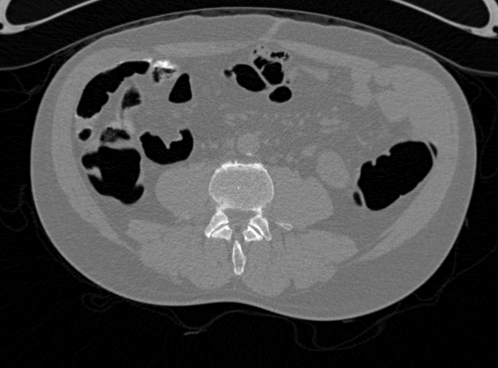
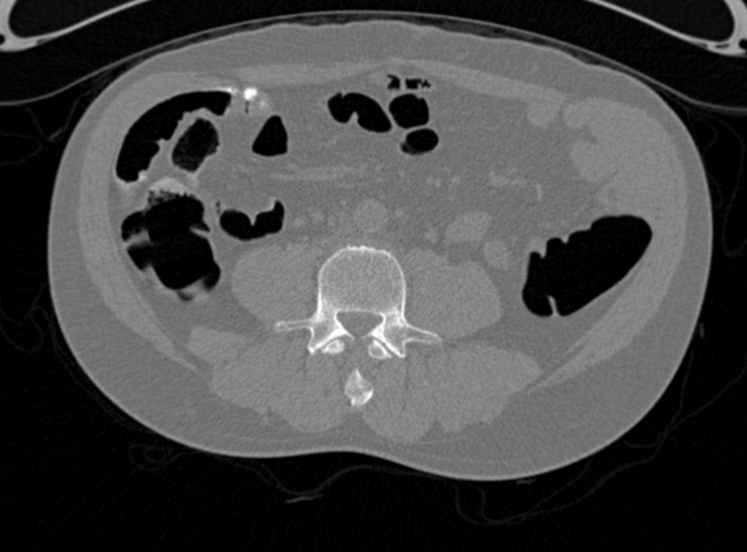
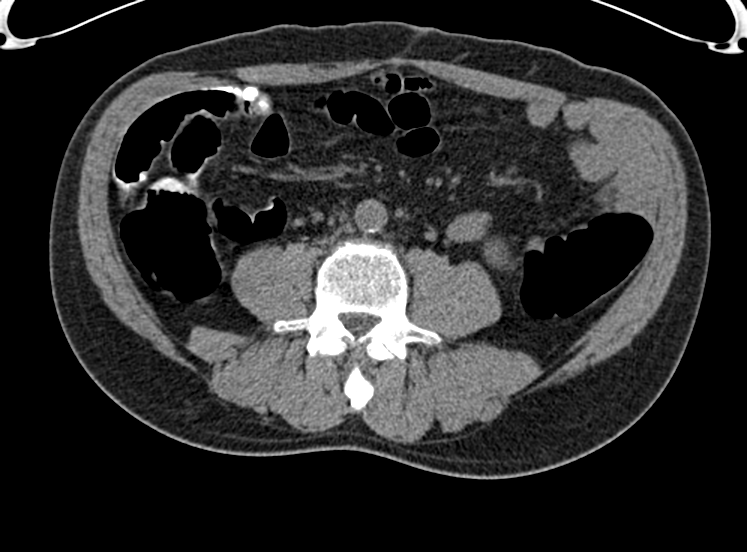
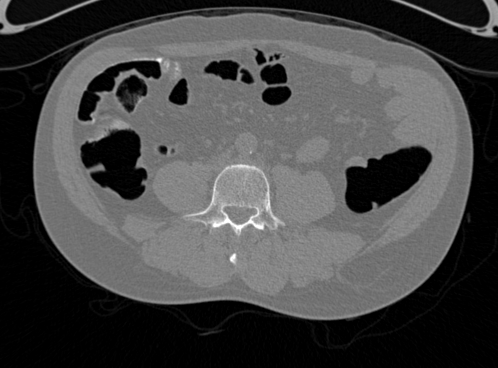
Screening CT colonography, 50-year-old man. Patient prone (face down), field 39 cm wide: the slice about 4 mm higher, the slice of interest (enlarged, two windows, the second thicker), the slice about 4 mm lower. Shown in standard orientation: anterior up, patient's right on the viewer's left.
Height: about 2 cm above the top of the iliac crests.
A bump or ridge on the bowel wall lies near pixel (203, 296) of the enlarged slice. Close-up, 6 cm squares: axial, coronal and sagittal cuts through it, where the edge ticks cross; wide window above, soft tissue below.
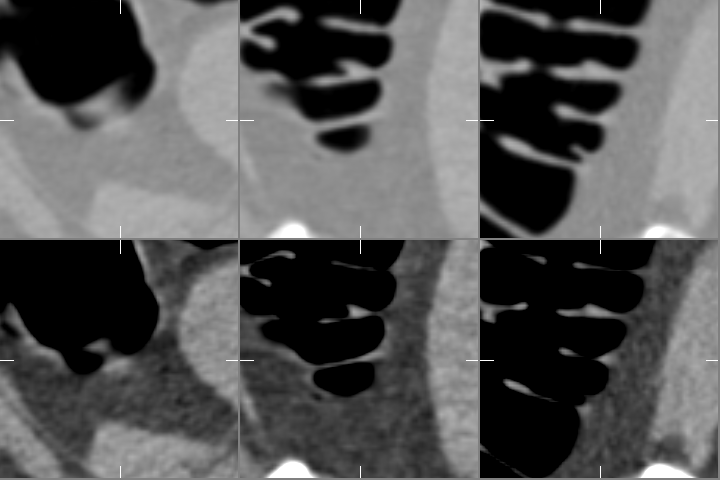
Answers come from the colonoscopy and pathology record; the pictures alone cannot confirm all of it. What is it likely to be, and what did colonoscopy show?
Likely a fold or residue; no polyp is recorded here or elsewhere in this colon.